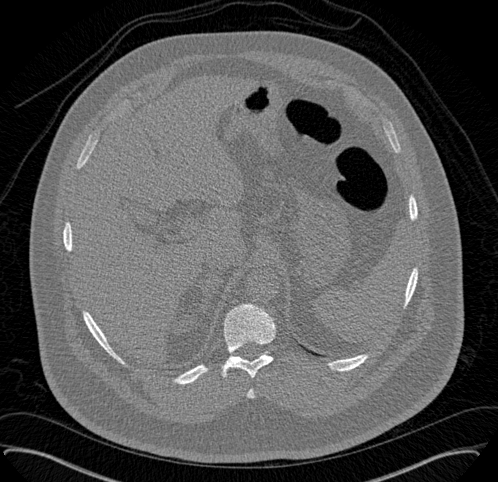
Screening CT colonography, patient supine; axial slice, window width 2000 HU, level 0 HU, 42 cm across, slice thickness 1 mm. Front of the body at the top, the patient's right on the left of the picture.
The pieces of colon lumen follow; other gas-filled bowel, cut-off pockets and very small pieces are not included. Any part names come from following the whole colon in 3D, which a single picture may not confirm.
Pixels: a box is [left, top, right, bottom], an outline [x, y, x, y, ...], a point [x, y].
Level: about 17 cm above the top of the iliac crests. Colon lumen: 2 pieces.
| Part | Side | Place | Width | Content |
| --- | --- | --- | --- | --- |
| transverse colon near the left colic (splenic) flexure | on the patient's left | outline [295, 100, 306, 101, 322, 107, 327, 112, 326, 116, 334, 119, 339, 124, 339, 136, 334, 141, 325, 143, 306, 133, 299, 132, 286, 112, 289, 103] | 2.6 cm | filled with gas |
| left colic (splenic) flexure | on the patient's left | [336, 147, 386, 209] | 3.5 cm | gas only |
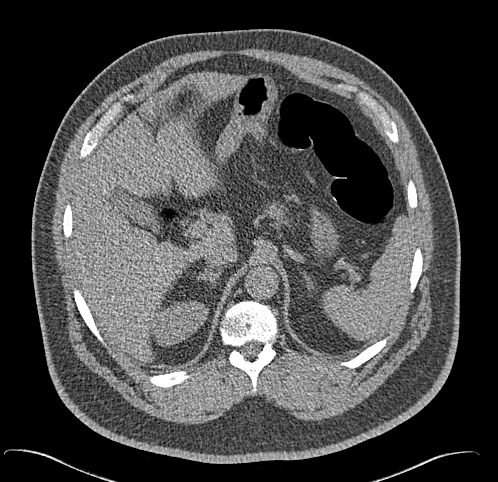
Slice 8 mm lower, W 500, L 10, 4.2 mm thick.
One piece of colon lumen.
| Part | Side | Place | Width | Content |
| --- | --- | --- | --- | --- |
| left colic (splenic) flexure running into the transverse colon | on the patient's left | outline [294, 95, 339, 112, 348, 123, 353, 140, 376, 156, 391, 189, 390, 205, 380, 217, 365, 220, 341, 206, 332, 186, 337, 180, 349, 178, 330, 171, 310, 134, 306, 136, 309, 143, 305, 147, 291, 144, 283, 137, 282, 105] | 4.1 cm | gas only |
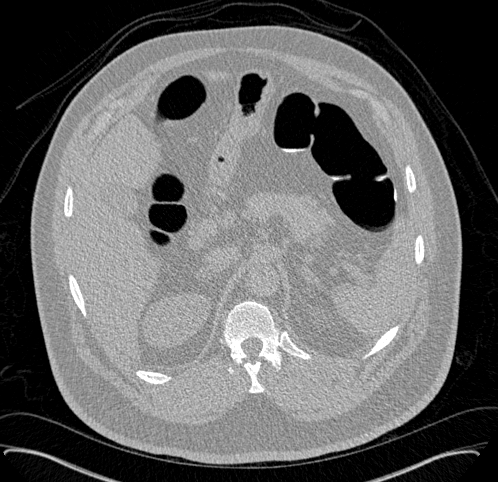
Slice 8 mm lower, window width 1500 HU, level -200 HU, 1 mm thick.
Colon lumen: 5 pieces.
| Part | Side | Place | Width | Content |
| --- | --- | --- | --- | --- |
| hepatic flexure | on the patient's right | [149, 204, 186, 231] | 2.2 cm | filled with gas |
| hepatic flexure running into the ascending colon | on the patient's right | [151, 231, 168, 243] | 0.8 cm | filled with gas |
| hepatic flexure | on the patient's right | [153, 174, 183, 201] | 2.1 cm | gas only |
| transverse colon | on the patient's right | [158, 76, 205, 119] | 3.0 cm | filled with gas |
| left colic (splenic) flexure running into the transverse colon | on the patient's left | outline [295, 93, 310, 99, 316, 118, 321, 111, 320, 103, 339, 107, 374, 149, 386, 171, 373, 180, 389, 179, 393, 189, 393, 215, 386, 224, 364, 224, 366, 228, 342, 210, 333, 185, 352, 176, 328, 174, 322, 169, 312, 153, 313, 133, 304, 147, 282, 147, 275, 141, 278, 108, 287, 96] | 4.2 cm | gas, with bright residue at its wall |